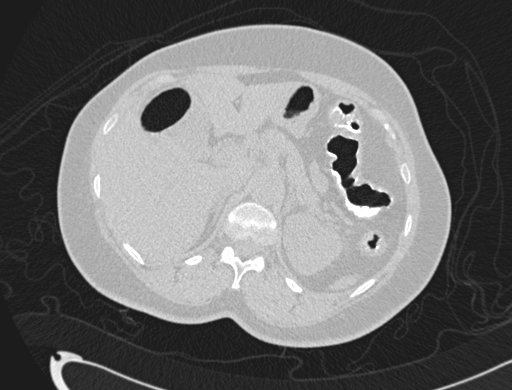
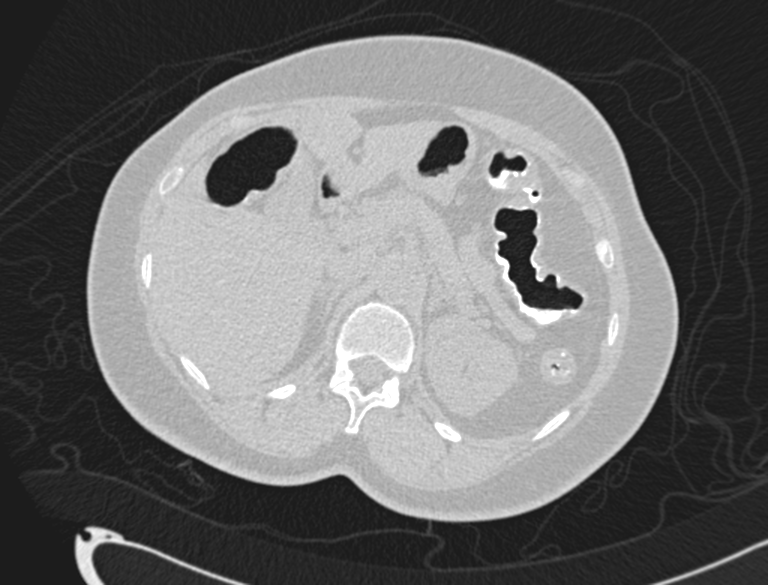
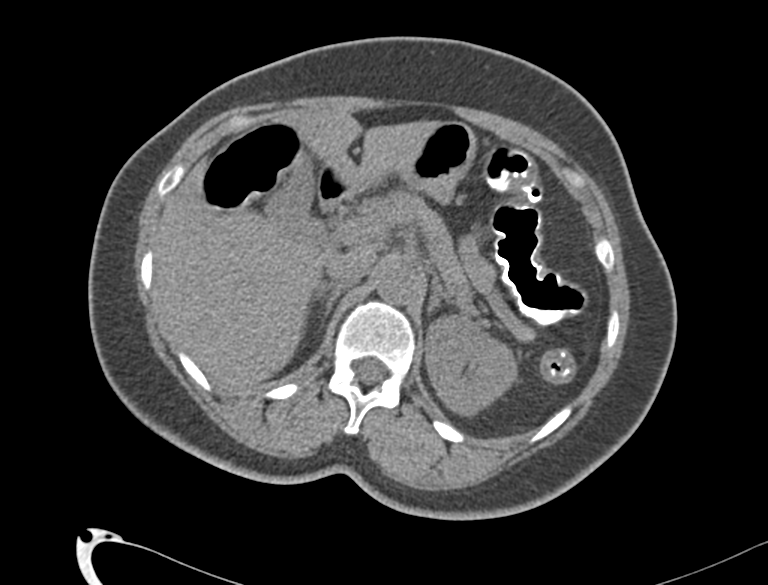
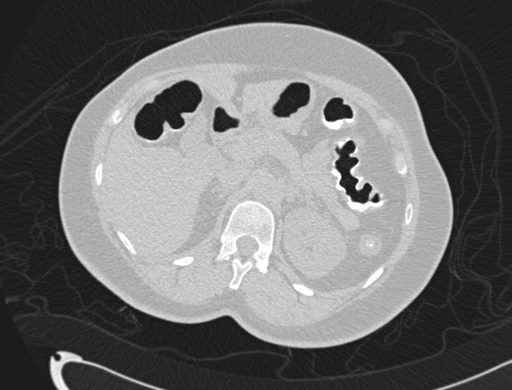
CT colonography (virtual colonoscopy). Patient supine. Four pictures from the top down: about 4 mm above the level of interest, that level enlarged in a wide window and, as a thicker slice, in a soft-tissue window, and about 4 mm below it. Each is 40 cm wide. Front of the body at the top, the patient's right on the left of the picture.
Height: about 13 cm above the iliac crests.
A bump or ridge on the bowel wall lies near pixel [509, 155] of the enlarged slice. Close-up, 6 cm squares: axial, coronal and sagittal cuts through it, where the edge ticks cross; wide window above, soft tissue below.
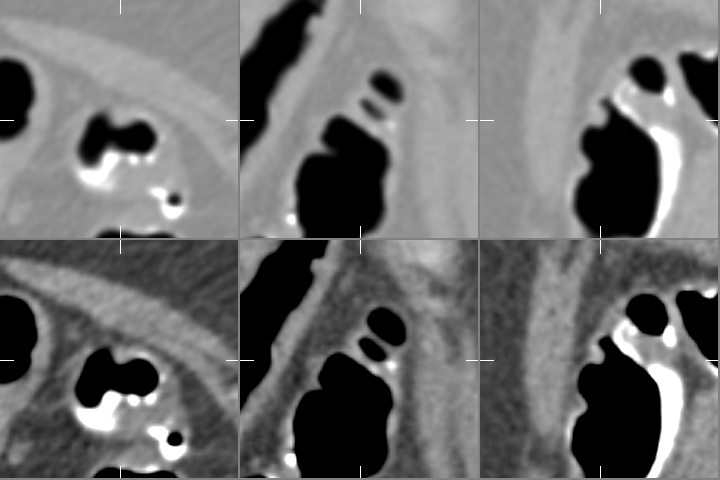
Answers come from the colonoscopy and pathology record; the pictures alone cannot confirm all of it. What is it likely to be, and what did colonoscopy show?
No polyp was recorded on CT colonography or optical colonoscopy, so a look-alike is likely.